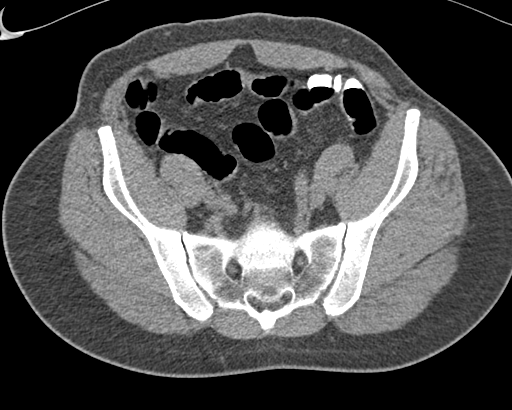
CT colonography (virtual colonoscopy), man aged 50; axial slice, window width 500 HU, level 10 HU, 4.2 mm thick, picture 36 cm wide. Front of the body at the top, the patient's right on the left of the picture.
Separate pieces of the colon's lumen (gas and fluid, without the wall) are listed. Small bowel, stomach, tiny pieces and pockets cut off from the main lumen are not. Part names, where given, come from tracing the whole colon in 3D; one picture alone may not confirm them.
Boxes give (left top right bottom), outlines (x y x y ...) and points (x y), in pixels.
Patient prone (lying on the front): fluid settles along the anterior wall.
The slice lies about 7 cm below the top of the iliac crests. 3 separate pieces of colon lumen.
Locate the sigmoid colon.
On the patient's left, (295 91 310 107), 0.9 cm wide, no fluid; on the patient's left, (307 75 337 101), 1.4 cm wide, 65% of it is fluid, tagged (1140 HU), up to 11 mm deep, fluid at (307 75 337 90); sigmoid colon near the descending colon, on the patient's left, outline (349 79 354 79 359 83 369 105 373 119 370 127 365 131 357 130 355 124 359 121 359 119 356 115 348 113 345 105 344 100 346 95 344 86), 1.5 cm wide, fluid fills about 15%, tagged (1110 HU), up to 9 mm deep, fluid at (344 79 361 91).